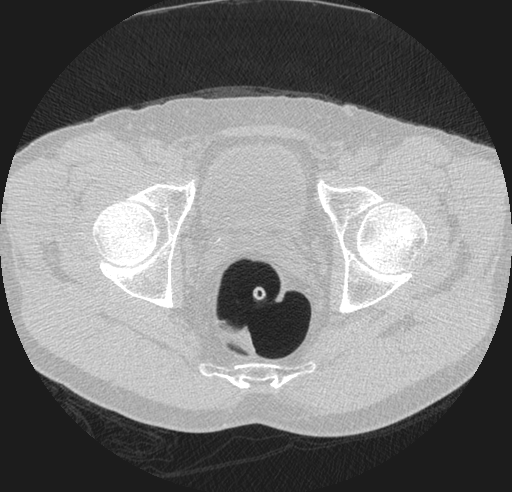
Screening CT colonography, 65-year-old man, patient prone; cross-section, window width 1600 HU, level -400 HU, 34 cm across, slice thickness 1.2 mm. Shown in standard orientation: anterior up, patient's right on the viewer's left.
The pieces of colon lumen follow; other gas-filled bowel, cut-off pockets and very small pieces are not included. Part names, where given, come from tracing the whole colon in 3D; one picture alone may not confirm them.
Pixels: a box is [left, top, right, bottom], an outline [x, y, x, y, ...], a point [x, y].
Level: about 13 cm below the top of the iliac crests. The open lumen of the colon shows in one place.
1. Rectum, near the midline: outline [243, 260, 267, 264, 274, 271, 279, 282, 274, 303, 282, 302, 288, 292, 297, 292, 308, 302, 310, 314, 304, 336, 283, 356, 259, 354, 247, 324, 235, 325, 219, 316, 218, 297, 224, 274, 231, 265]; 3.5 cm wide; gas only.